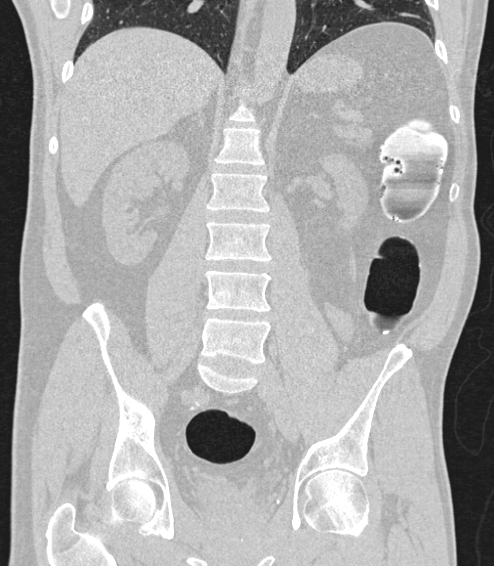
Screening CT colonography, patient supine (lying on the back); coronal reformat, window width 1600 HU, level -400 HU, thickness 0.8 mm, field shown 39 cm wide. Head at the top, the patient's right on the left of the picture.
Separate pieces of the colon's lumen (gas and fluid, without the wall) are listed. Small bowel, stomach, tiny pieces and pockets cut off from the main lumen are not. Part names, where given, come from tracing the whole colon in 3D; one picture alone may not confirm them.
Positions are pixels; a box gives two corners and an outline is an SVG path.
3 separate pieces of colon lumen.
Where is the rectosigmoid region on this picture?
x1=186 y1=410 x2=254 y2=463, 3.8 cm wide, gas-filled, no fluid.
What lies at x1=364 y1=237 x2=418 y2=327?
Descending colon near the sigmoid colon, 3.9 cm wide, almost all gas.
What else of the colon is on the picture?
Descending colon near the splenic flexure, on the patient's left, x1=380 y1=121 x2=446 y2=220, 4.4 cm wide, part gas, part fluid.